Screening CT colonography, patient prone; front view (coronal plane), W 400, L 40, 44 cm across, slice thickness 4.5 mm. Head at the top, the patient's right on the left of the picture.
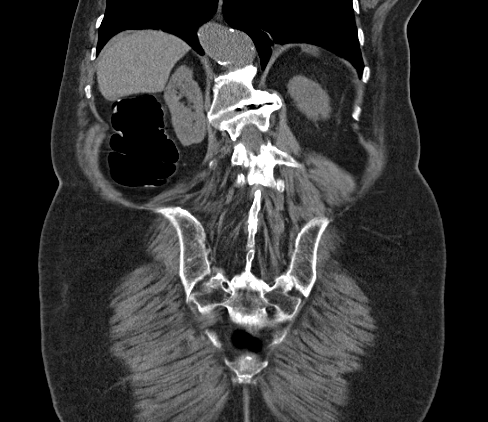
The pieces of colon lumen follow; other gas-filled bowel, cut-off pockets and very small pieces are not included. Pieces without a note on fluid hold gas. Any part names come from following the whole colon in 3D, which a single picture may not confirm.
Boxes give (left top right bottom), outlines (x y x y ...) and points (x y), in pixels.
One piece of colon lumen.
1. Hepatic flexure running into the ascending colon, on the patient's right: (110 96 177 185); 3.6 cm wide.